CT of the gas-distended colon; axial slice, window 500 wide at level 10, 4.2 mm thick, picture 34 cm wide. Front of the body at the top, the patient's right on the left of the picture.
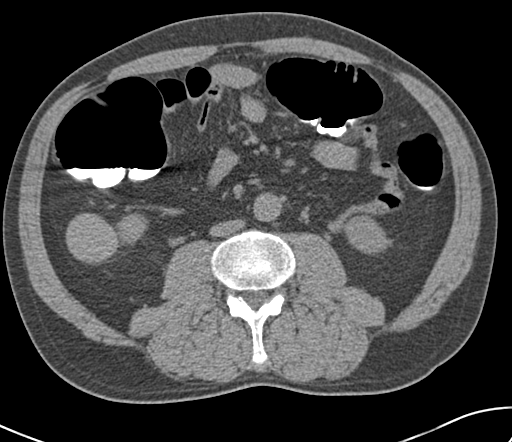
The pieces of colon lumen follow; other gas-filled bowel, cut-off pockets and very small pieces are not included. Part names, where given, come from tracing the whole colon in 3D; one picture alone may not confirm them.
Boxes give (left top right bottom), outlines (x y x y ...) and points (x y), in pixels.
Position: supine, as the fluid layers on the back side.
The slice lies about 4 cm above the top of the iliac crests. Colon lumen: 3 pieces.
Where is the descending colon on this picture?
On the patient's left, (400 143 440 184), 2.4 cm wide, filled with gas.
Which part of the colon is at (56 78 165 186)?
Cecum near the ascending colon, 4.6 cm wide, fluid fills about 15%, tagged (920 HU), up to 15 mm deep, fluid at (68 164 158 186).
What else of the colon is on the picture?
Transverse colon, on the patient's left, outline (289 59 323 65 332 62 331 71 335 75 340 64 345 74 351 67 350 84 357 84 363 73 379 90 380 104 371 112 347 117 344 130 338 135 319 132 279 98 281 63), 3.7 cm wide, about 5% fluid, tagged (980 HU), fluid at (306 116 344 135).